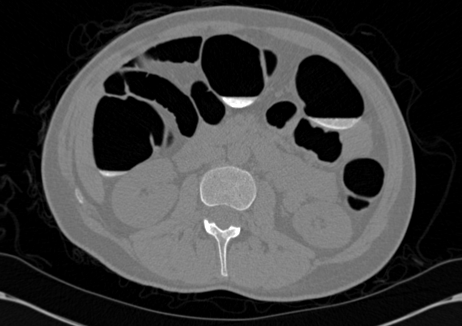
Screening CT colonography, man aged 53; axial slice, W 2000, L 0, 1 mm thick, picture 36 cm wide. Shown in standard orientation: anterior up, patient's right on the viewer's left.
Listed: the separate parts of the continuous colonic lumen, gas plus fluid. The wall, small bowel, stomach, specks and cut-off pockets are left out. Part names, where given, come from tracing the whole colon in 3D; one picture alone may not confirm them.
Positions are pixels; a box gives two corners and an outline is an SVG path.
Patient supine: fluid settles along the back wall.
Level: about 7 cm above the iliac crests. The open lumen of the colon shows in 6 places.
1. Ascending colon near the right colic (hepatic) flexure, on the patient's right: x1=93 y1=96 x2=163 y2=176; 4.4 cm wide; 5% of it is fluid, contrast-tagged, about 420 HU, up to 7 mm deep, fluid at x1=99 y1=168 x2=125 y2=176.
2. Transverse colon, near the midline: x1=202 y1=35 x2=263 y2=106; 4.3 cm wide; about 10% fluid, contrast-tagged, about 940 HU, up to 9 mm deep, fluid at x1=222 y1=95 x2=258 y2=106.
3. Transverse colon, on the patient's left: x1=264 y1=51 x2=275 y2=74; 0.7 cm wide; gas-filled, no fluid.
4. Transverse colon, on the patient's left: x1=296 y1=55 x2=363 y2=129; 4.1 cm wide; fluid fills about 15%, tagged (410 HU), up to 11 mm deep, fluid at x1=312 y1=116 x2=360 y2=129.
5. Descending colon, on the patient's left: x1=344 y1=159 x2=383 y2=196; 2.8 cm wide; gas only.
6. Descending colon, on the patient's left: x1=348 y1=197 x2=367 y2=209; 0.8 cm wide; filled with gas.